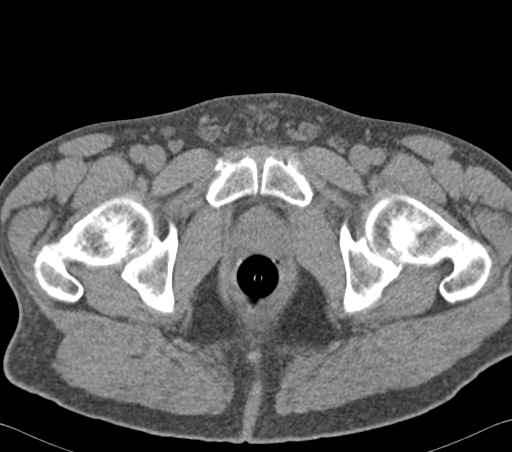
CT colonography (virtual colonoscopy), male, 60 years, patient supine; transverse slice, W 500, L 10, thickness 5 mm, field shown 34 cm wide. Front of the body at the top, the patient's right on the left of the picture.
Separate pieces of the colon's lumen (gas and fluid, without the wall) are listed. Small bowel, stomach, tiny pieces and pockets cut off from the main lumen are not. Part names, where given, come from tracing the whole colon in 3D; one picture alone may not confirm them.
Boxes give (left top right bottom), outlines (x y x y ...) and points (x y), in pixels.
Height: about 16 cm below the top of the iliac crests. Colon lumen: one piece.
1. Rectum, near the midline: (239 258 276 295); 2.3 cm wide; gas-filled, no fluid.